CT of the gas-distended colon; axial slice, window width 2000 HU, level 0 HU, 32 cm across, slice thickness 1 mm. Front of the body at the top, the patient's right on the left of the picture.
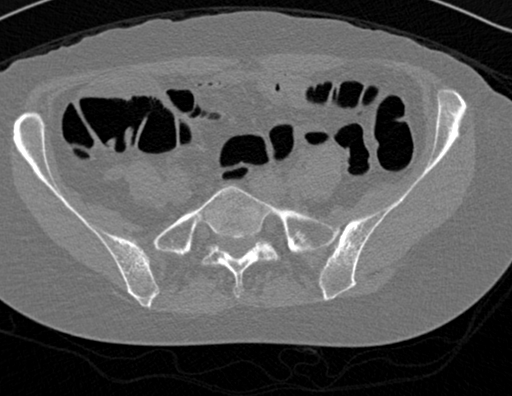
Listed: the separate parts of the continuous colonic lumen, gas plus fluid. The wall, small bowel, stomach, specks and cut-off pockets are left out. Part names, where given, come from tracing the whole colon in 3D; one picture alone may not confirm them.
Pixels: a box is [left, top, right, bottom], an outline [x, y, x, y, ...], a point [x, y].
The fluid lies against the front wall of the bowel, so the patient is prone (face down).
Level: about 4 cm below the top of the iliac crests. The open lumen of the colon shows in 7 places.
Ascending colon, on the patient's right, at outline [70, 104, 72, 105, 77, 116, 92, 140, 92, 144, 90, 146, 86, 146, 74, 141, 70, 142, 64, 136, 63, 118]: 1.3 cm wide, filled with gas. Ascending colon near the cecum, on the patient's right, at [80, 72, 175, 152]: 3.5 cm wide, fluid fills about 30%, not tagged, about 20 HU, up to 19 mm deep, fluid at [80, 72, 160, 102]. Cecum, on the patient's right, at [180, 124, 190, 143]: 0.6 cm wide, filled with gas. Transverse colon, on the patient's left, at [307, 83, 330, 101]: 0.8 cm wide, gas only. Transverse colon, on the patient's left, at [338, 82, 362, 106]: 1.2 cm wide, no fluid. Transverse colon, on the patient's left, at [363, 87, 376, 103]: 0.6 cm wide, filled with gas. Sigmoid-descending junction, on the patient's left, at [375, 96, 412, 169]: 2.0 cm wide, gas only.